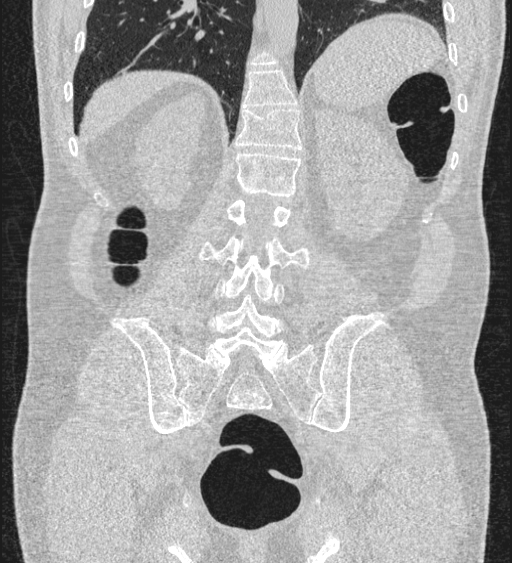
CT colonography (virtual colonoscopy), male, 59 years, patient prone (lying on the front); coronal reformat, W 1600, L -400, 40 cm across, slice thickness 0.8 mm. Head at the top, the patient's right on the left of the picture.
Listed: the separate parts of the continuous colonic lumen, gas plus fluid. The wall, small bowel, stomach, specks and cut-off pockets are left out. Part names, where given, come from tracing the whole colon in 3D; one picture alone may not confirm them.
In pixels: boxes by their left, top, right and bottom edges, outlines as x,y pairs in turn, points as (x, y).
The open lumen of the colon shows in 5 places.
Ascending colon, on the patient's right, at (l=109, t=230, r=146, b=263): 2.5 cm wide, no fluid. Ascending colon, on the patient's right, at (l=114, t=266, r=137, b=285): 1.5 cm wide, gas only. Ascending colon near the right colic (hepatic) flexure, on the patient's right, at (l=118, t=208, r=144, b=227): 1.5 cm wide, filled with gas. Rectum, near the midline, at (l=201, t=415, r=301, b=528): 5.4 cm wide, no fluid. Descending colon, on the patient's left, at (l=388, t=73, r=453, b=176): 3.5 cm wide, gas-filled, no fluid.